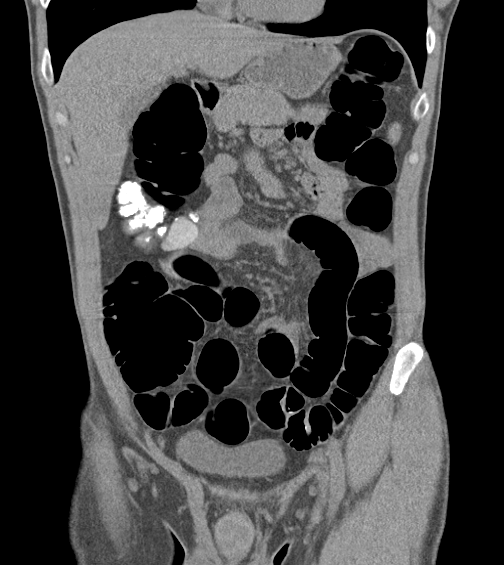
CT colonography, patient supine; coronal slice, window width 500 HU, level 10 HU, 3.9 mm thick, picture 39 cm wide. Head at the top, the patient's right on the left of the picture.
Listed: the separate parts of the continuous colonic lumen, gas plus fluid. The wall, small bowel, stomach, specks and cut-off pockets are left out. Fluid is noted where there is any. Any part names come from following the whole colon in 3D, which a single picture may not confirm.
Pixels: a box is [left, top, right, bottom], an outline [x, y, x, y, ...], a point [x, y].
Colon lumen: 19 pieces.
1. Cecum, on the patient's right: outline [141, 262, 149, 269, 129, 278, 127, 285, 140, 286, 159, 274, 166, 290, 149, 302, 153, 304, 170, 296, 185, 303, 200, 318, 202, 333, 196, 339, 186, 339, 191, 346, 189, 358, 181, 363, 182, 372, 174, 372, 175, 379, 136, 391, 121, 371, 127, 359, 117, 362, 122, 349, 113, 353, 106, 336, 105, 319, 116, 321, 119, 315, 106, 314, 104, 310, 116, 304, 114, 300, 105, 303, 111, 286, 130, 264]; 5.3 cm wide.
2. Transverse colon, on the patient's right: [121, 186, 140, 203]; 1.0 cm wide; fluid-filled, almost no gas, contrast-tagged, about 1180 HU.
3. Right colic (hepatic) flexure running into the ascending colon, on the patient's right: [133, 85, 205, 193]; 3.9 cm wide.
4. Transverse colon, on the patient's right: outline [187, 216, 191, 216, 198, 223, 197, 226, 193, 226, 191, 228, 195, 232, 195, 239, 181, 252, 173, 252, 169, 249, 160, 248, 159, 247, 163, 243, 169, 240, 171, 233, 176, 227, 175, 223, 178, 218]; 1.7 cm wide; fluid-filled, almost no gas, near 130 HU.
5. Sigmoid colon, on the patient's right: [197, 340, 237, 386]; 2.9 cm wide.
6. Sigmoid colon, near the midline: [207, 400, 247, 443]; 2.5 cm wide.
7. Sigmoid colon, near the midline: outline [282, 388, 283, 391, 278, 399, 278, 405, 280, 409, 280, 415, 283, 418, 283, 421, 281, 426, 274, 428, 271, 427, 262, 418, 258, 411, 258, 404, 261, 403, 265, 406, 268, 403, 268, 400, 262, 396, 263, 394, 268, 391, 277, 391]; 1.5 cm wide.
8. Sigmoid colon, on the patient's left: outline [316, 406, 323, 407, 326, 411, 330, 429, 325, 433, 326, 436, 324, 438, 321, 438, 321, 435, 317, 434, 315, 442, 309, 442, 309, 447, 296, 448, 291, 444, 295, 439, 294, 437, 291, 437, 288, 440, 285, 438, 285, 434, 290, 425, 290, 419, 300, 414, 303, 410, 301, 423, 304, 436, 309, 440, 313, 434, 310, 415, 312, 409]; 1.4 cm wide.
9. Sigmoid colon, on the patient's left: [287, 388, 303, 409]; 1.1 cm wide.
10. Descending colon, on the patient's left: outline [332, 115, 343, 116, 369, 132, 367, 137, 357, 144, 353, 142, 351, 144, 352, 149, 341, 146, 339, 150, 347, 155, 340, 160, 322, 158, 317, 154, 316, 150, 317, 133, 321, 127, 328, 125, 327, 121]; 2.3 cm wide.
11. Sigmoid colon, on the patient's left: [329, 405, 341, 420]; 0.5 cm wide.
12. Descending colon near the left colic (splenic) flexure, on the patient's left: outline [344, 79, 352, 85, 360, 82, 356, 86, 358, 89, 365, 85, 380, 88, 381, 95, 379, 97, 368, 99, 372, 103, 381, 101, 383, 104, 384, 110, 378, 125, 358, 122, 352, 119, 353, 114, 349, 109, 341, 111, 333, 105, 331, 92, 334, 89, 334, 84, 337, 82, 343, 83]; 2.1 cm wide.
13. Sigmoid colon, on the patient's left: outline [337, 389, 354, 399, 354, 402, 346, 410, 339, 407, 333, 401, 333, 397]; 1.2 cm wide.
14. Sigmoid colon, on the patient's left: outline [351, 341, 386, 350, 386, 354, 380, 364, 376, 366, 375, 372, 370, 375, 366, 387, 358, 395, 338, 383, 340, 376, 348, 372, 346, 357]; 2.5 cm wide.
15. Descending colon, on the patient's left: [347, 139, 395, 183]; 2.5 cm wide.
16. Descending colon, on the patient's left: [347, 187, 390, 228]; 2.9 cm wide.
17. Left colic (splenic) flexure, on the patient's left: outline [366, 37, 375, 37, 383, 41, 392, 53, 396, 52, 400, 54, 401, 62, 396, 63, 388, 55, 374, 71, 364, 71, 358, 68, 349, 57, 351, 53, 356, 57, 358, 56, 356, 53, 356, 46, 360, 43, 361, 39]; 2.2 cm wide.
18. Junction of the sigmoid and descending colon, on the patient's left: [349, 271, 392, 345]; 2.0 cm wide.
19. Left colic (splenic) flexure, on the patient's left: [379, 69, 397, 79]; 0.7 cm wide.